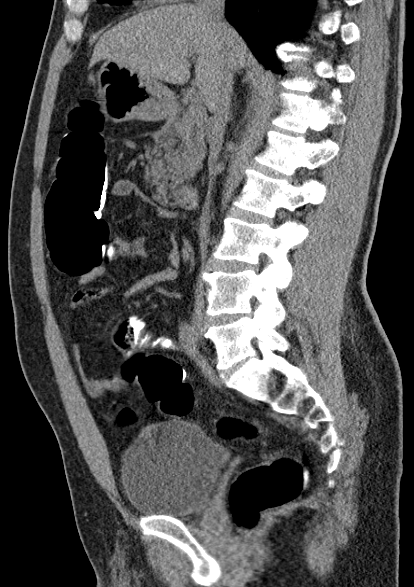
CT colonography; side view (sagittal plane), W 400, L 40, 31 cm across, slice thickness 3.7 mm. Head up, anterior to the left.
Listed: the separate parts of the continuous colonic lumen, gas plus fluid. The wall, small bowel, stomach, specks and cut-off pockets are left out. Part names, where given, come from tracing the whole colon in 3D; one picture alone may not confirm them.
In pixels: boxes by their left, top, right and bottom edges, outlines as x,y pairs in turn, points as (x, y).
Position: supine (face up), as the fluid layers on the back side.
The plane lies 2 cm right of the midline. 5 separate pieces of colon lumen.
Transverse colon at (l=45, t=134, r=107, b=273): 4.1 cm wide, under 5% fluid, tagged bright, near 1040 HU, fluid at (l=98, t=169, r=106, b=208) and (l=92, t=212, r=100, b=218). Transverse colon at (l=70, t=109, r=101, b=130): 1.6 cm wide, gas only. Sigmoid colon at outline (149,358,160,358,180,367,179,382,183,386,188,386,191,392,191,404,184,413,169,412,164,409,160,398,150,399,136,371,130,377,126,373,126,367,132,362): 2.7 cm wide, no fluid. Rectosigmoid region at (l=220, t=422, r=239, b=433): 0.8 cm wide, no fluid. Rectum at outline (279,462,298,467,299,489,294,496,285,501,259,508,249,520,243,517,238,520,232,505,234,486,245,474,268,469): 2.8 cm wide, gas only.